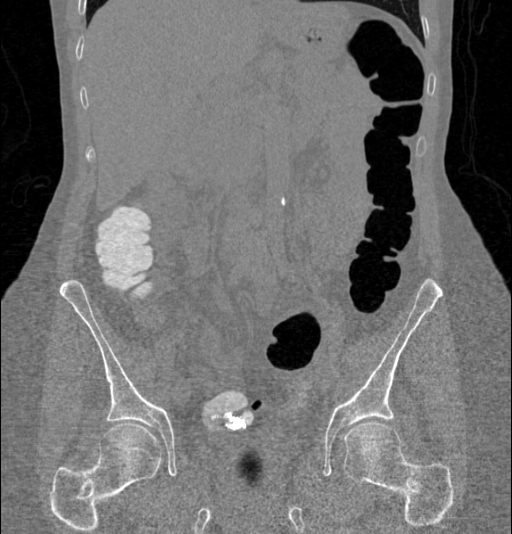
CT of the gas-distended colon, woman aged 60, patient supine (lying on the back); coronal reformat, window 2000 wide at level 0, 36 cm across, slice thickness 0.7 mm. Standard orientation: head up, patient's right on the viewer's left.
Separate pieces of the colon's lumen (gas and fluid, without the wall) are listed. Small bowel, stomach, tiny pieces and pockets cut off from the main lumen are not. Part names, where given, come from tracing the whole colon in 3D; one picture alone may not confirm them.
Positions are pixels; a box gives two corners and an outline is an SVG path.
Colon lumen: 5 pieces.
1. Ascending colon, on the patient's right: x1=96 y1=205 x2=152 y2=297; 3.5 cm wide; fluid-filled, almost no gas, tagged bright, near 570 HU.
2. Cecum, near the midline: x1=199 y1=391 x2=250 y2=429; 2.2 cm wide; fluid-filled, almost no gas, tagged bright, near 460 HU.
3. Sigmoid colon, on the patient's left: x1=267 y1=313 x2=319 y2=369; 2.8 cm wide; gas-filled, no fluid.
4. Splenic flexure, on the patient's left: x1=349 y1=20 x2=423 y2=100; 3.3 cm wide; no fluid.
5. Descending colon near the sigmoid colon, on the patient's left: outline M414 105L421 107L416 131L396 137L409 150L404 166L409 171L414 202L413 209L405 212L411 220L409 236L401 249L389 247L395 255L381 256L384 262L397 263L399 276L393 287L383 291L377 308L362 311L350 293V266L360 256L356 250L361 241L373 242L365 236L370 215L385 209L373 202L374 194L368 189L371 165L366 157L365 137L375 129L374 118L383 108Z; 2.9 cm wide; gas-filled, no fluid.